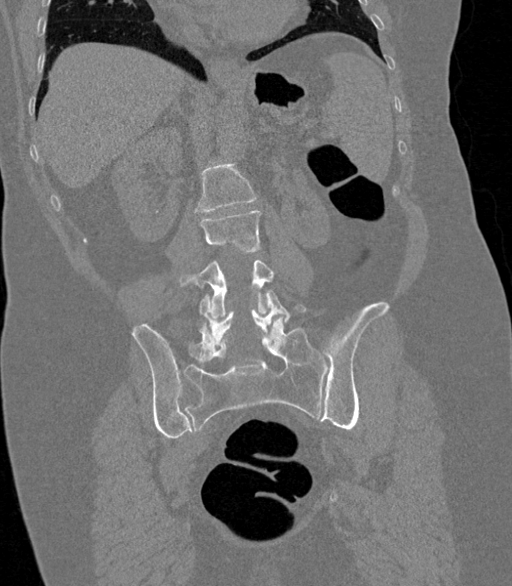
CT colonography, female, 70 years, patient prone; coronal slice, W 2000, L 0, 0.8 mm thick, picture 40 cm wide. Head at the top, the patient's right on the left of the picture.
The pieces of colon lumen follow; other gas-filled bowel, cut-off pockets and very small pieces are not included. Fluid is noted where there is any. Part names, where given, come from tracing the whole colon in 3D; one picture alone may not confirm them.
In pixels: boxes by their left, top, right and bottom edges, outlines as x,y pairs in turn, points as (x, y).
The open lumen of the colon shows in 3 places.
Loop of colon, across the midline, at outline (251,420,286,427,297,444,288,456,259,451,250,455,253,458,295,462,311,478,306,493,292,495,294,501,276,492,254,493,254,498,281,503,292,516,292,523,284,532,257,540,237,534,213,515,205,507,201,493,210,472,225,463,278,481,275,475,279,468,270,471,225,454,229,437): 4.0 cm wide. Loop of colon, on the patient's left, at (l=308, t=145, r=356, b=185): 2.7 cm wide. Loop of colon, on the patient's left, at (l=330, t=176, r=383, b=219): 3.1 cm wide.